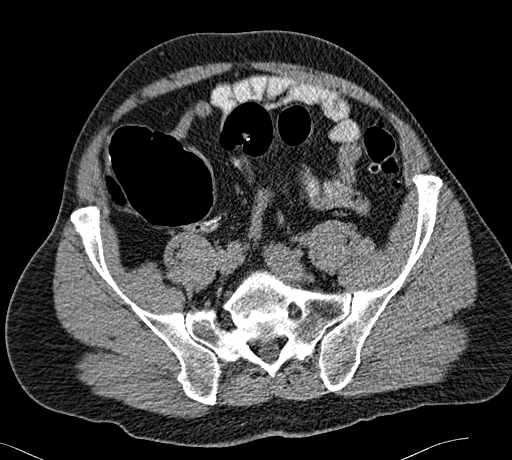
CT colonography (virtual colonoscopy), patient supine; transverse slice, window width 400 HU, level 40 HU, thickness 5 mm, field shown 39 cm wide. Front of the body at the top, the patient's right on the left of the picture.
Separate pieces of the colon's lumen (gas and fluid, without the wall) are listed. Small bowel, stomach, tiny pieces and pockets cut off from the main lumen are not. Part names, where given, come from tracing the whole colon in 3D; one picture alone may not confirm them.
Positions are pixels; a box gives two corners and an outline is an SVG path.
The slice lies about 7 cm below the top of the iliac crests. 5 separate pieces of colon lumen.
1. Upper cecum or lowest ascending colon, on the patient's right: x1=108 y1=179 x2=121 y2=200; 0.4 cm wide; gas-filled, no fluid.
2. Cecum, on the patient's right: x1=110 y1=127 x2=211 y2=224; 5.8 cm wide; gas only.
3. Sigmoid colon, near the midline: outline M249 103L261 107L270 121L269 141L259 153H251L246 150V143L255 135L252 129L245 131L238 129L236 131L240 137L238 143L231 140L224 132L226 123L232 113L240 106Z; 2.0 cm wide; no fluid.
4. Sigmoid colon, on the patient's left: x1=280 y1=107 x2=308 y2=143; 2.1 cm wide; filled with gas.
5. Sigmoid colon, on the patient's left: x1=365 y1=128 x2=393 y2=160; 1.8 cm wide; gas-filled, no fluid.